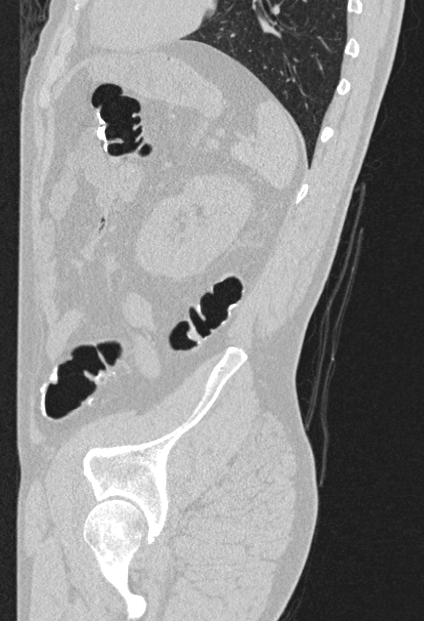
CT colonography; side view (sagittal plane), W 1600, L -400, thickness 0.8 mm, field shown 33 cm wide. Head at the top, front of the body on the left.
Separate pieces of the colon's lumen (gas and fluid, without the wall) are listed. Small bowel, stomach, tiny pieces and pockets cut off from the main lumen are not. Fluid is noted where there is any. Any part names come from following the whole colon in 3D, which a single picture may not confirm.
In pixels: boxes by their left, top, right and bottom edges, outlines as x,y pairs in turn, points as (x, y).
Position: prone (face down), as the fluid layers on the front side.
The plane lies 8 cm left of the midline. Colon lumen: 5 pieces.
Sigmoid colon at outline (80,346,93,346,104,366,103,369,98,369,96,374,87,369,82,370,82,374,93,382,94,388,75,408,65,414,53,417,44,413,41,407,42,387,45,384,58,383,51,378,54,369,71,361,74,350): 2.5 cm wide, 10% of it is fluid, contrast-tagged, about 540 HU, up to 6 mm deep, fluid at (l=51, t=368, r=58, b=380) and (l=41, t=385, r=48, b=413). Transverse colon at (l=92, t=84, r=141, b=155): 2.6 cm wide, about 10% fluid, tagged (1330 HU), fluid at (l=97, t=112, r=108, b=151). Sigmoid colon at (l=97, t=343, r=119, b=364): 1.3 cm wide. Junction of the sigmoid and descending colon at outline (181,322,186,322,188,325,188,328,185,332,187,338,195,342,195,344,188,348,174,348,170,340,170,336,173,330): 1.3 cm wide. Descending colon near the sigmoid colon at outline (229,278,234,278,240,283,240,296,237,300,227,305,226,317,216,327,211,327,208,330,209,333,203,336,197,330,190,316,190,309,192,308,204,322,206,317,202,313,202,297,206,293,213,294,214,286): 2.0 cm wide, gas-filled; some tagged residue lies along the wall.